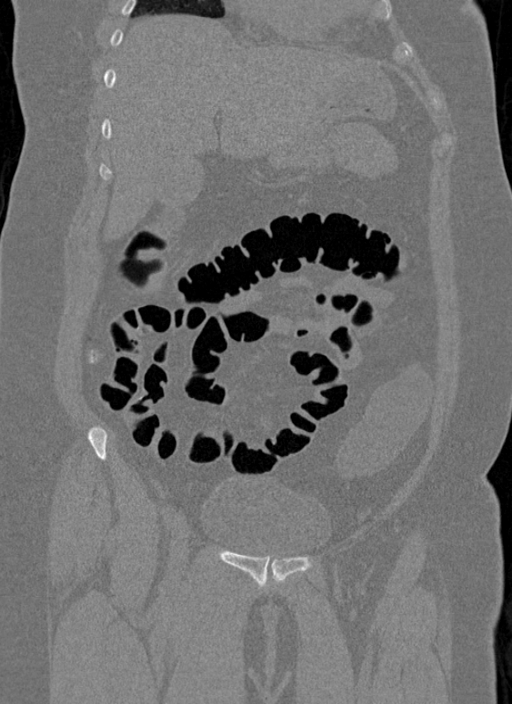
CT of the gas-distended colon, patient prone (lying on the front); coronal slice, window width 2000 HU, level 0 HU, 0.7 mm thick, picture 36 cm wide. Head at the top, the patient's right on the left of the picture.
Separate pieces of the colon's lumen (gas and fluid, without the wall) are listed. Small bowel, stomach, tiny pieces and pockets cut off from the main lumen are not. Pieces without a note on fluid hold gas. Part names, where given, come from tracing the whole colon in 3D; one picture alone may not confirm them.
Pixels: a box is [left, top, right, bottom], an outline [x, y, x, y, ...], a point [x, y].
The open lumen of the colon shows in 6 places.
Transverse colon, on the patient's right, at [123, 259, 148, 280]: 1.0 cm wide. Transverse colon, on the patient's right, at outline [140, 233, 147, 233, 151, 235, 153, 238, 160, 241, 161, 245, 160, 247, 154, 245, 139, 247, 134, 251, 132, 257, 129, 257, 127, 255, 128, 248, 134, 239, 137, 237, 137, 235]: 1.0 cm wide. Transverse colon near the right colic (hepatic) flexure, on the patient's right, at [156, 207, 188, 223]: 1.1 cm wide, filled with fluid, untagged (20 HU). Transverse colon, on the patient's left, at outline [285, 212, 346, 215, 365, 225, 366, 239, 377, 231, 400, 241, 394, 272, 389, 278, 381, 271, 364, 278, 353, 271, 360, 263, 352, 257, 343, 270, 327, 269, 320, 246, 313, 261, 300, 256, 296, 270, 279, 266, 267, 277, 255, 270, 257, 281, 247, 289, 239, 286, 225, 300, 187, 300, 179, 282, 192, 282, 192, 267, 211, 263, 220, 273, 215, 259, 225, 258, 222, 251, 230, 241, 257, 230, 271, 239, 271, 223]: 3.0 cm wide, a trace of fluid. Sigmoid colon, near the midline, at [257, 416, 272, 429]: 0.8 cm wide, filled with fluid, not tagged, about 0 HU. Sigmoid colon, on the patient's left, at outline [409, 367, 438, 380, 434, 402, 424, 414, 409, 420, 405, 440, 384, 455, 379, 468, 351, 480, 340, 480, 334, 466, 339, 442, 370, 411, 378, 390]: 3.1 cm wide, fluid-filled, almost no gas, not tagged, about 20 HU.